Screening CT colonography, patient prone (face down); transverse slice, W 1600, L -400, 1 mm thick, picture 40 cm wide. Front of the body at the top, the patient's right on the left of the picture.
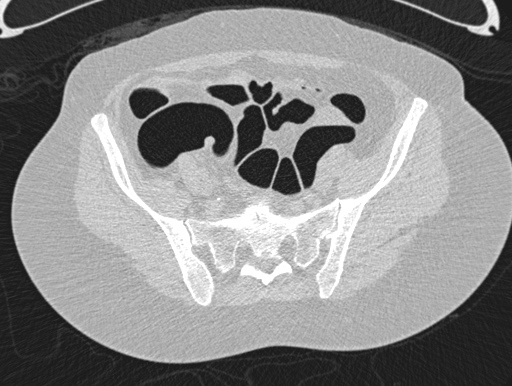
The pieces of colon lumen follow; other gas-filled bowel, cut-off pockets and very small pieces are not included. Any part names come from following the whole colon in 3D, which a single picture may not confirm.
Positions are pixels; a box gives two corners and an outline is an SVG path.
Level: about 6 cm below the top of the iliac crests. One piece of colon lumen.
Sigmoid colon, on the patient's right, at x1=138 y1=103 x2=232 y2=166: 3.7 cm wide, filled with gas.